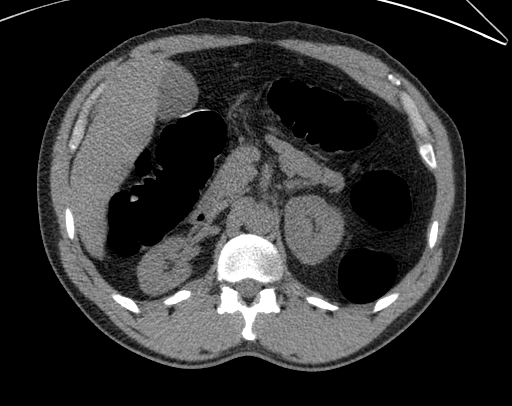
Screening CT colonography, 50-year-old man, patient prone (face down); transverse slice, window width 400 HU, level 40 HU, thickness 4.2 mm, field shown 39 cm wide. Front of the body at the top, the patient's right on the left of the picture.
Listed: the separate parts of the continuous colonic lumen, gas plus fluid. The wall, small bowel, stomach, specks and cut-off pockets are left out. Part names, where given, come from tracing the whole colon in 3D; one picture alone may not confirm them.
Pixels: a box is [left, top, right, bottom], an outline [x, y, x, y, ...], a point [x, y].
The slice lies about 13 cm above the iliac crests. 4 separate pieces of colon lumen.
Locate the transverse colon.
Transverse colon running into the right colic (hepatic) flexure, on the patient's right, outline [206, 112, 220, 118, 224, 141, 210, 160, 207, 177, 199, 186, 191, 187, 196, 196, 189, 209, 154, 242, 146, 243, 133, 235, 130, 240, 134, 251, 117, 251, 110, 242, 113, 198, 125, 193, 127, 205, 138, 202, 141, 196, 133, 189, 146, 186, 147, 180, 157, 182, 156, 172, 165, 170, 157, 154, 159, 148, 172, 147, 162, 140, 164, 130, 196, 113], 3.5 cm wide, no fluid; on the patient's left, outline [277, 82, 286, 83, 284, 92, 300, 82, 306, 91, 317, 89, 336, 96, 343, 103, 360, 106, 374, 128, 373, 137, 358, 147, 327, 149, 322, 146, 323, 135, 314, 142, 308, 139, 309, 130, 297, 135, 294, 128, 298, 121, 284, 122, 269, 100], 3.4 cm wide, no fluid; on the patient's left, [351, 173, 409, 228], 3.8 cm wide, gas only.
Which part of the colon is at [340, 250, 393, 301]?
Descending colon, 3.6 cm wide, filled with gas.